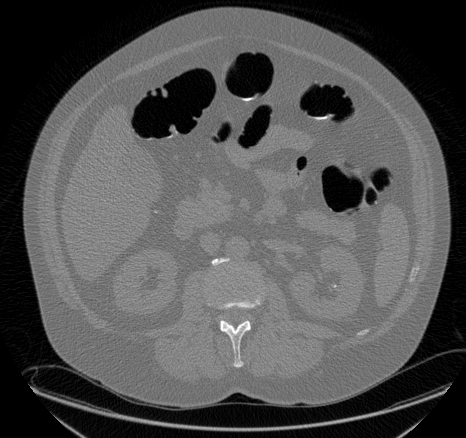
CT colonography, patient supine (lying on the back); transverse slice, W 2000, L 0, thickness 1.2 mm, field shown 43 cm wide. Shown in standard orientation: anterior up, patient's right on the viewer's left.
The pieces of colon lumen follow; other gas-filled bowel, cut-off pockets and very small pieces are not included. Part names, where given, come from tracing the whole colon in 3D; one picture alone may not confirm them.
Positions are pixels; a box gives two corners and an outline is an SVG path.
Level: about 7 cm above the iliac crests. 6 separate pieces of colon lumen.
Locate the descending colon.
On the patient's left, x1=322 y1=166 x2=362 y2=211, 2.9 cm wide, gas-filled, no fluid; on the patient's left, x1=366 y1=189 x2=375 y2=203, 0.7 cm wide, filled with gas; on the patient's left, x1=372 y1=169 x2=388 y2=189, 1.3 cm wide, no fluid.
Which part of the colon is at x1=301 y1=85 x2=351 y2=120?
Transverse colon near the left colic (splenic) flexure, 2.7 cm wide, about 5% fluid, tagged bright, near 500 HU, up to 6 mm deep, fluid at x1=315 y1=113 x2=329 y2=119.
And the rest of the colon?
Transverse colon, on the patient's right, outline M195 69L209 72L215 90L199 116L191 117L195 125L183 133L171 123L168 125V135H140L132 121L136 107L148 96V92L154 97L158 94V88L161 96L167 98L168 91L164 85Z, 3.6 cm wide, gas-filled; some tagged residue lies along the wall.
Transverse colon, near the midline, x1=226 y1=53 x2=272 y2=96, 3.3 cm wide, gas, with bright residue at its wall.